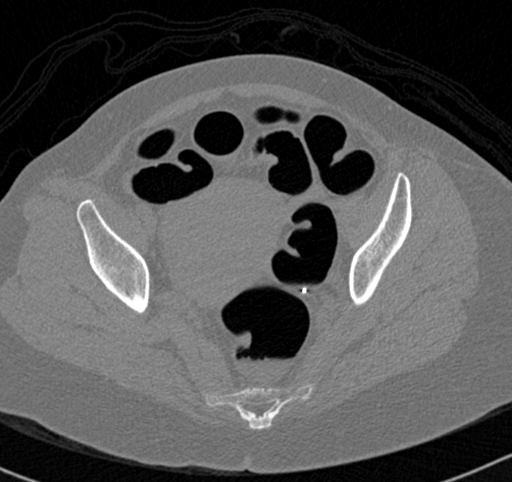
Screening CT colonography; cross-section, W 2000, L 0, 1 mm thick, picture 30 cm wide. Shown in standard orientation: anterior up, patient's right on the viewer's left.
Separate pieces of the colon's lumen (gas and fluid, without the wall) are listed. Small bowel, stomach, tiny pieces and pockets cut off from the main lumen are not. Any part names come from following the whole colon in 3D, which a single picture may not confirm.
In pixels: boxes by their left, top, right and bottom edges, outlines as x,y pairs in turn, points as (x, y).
Patient supine (lying on the back): fluid settles along the posterior wall.
The slice lies about 10 cm below the iliac crests. Colon lumen: 6 pieces.
| Part | Side | Place | Width | Content |
| --- | --- | --- | --- | --- |
| sigmoid colon | near the midline | (l=195, t=112, r=242, b=154) | 2.5 cm | filled with gas |
| upper rectum or lowest sigmoid colon | near the midline | (l=222, t=288, r=308, b=381) | 3.4 cm | fluid fills about 15%, untagged (10 HU), up to 15 mm deep, fluid at (l=238, t=356, r=290, b=381) |
| sigmoid colon | near the midline | outline (282,131,298,139,308,163,310,183,296,193,289,193,273,186,269,180,269,171,279,162,279,158,267,152,264,146,260,151,257,149,260,139,263,140,275,132) | 2.1 cm | gas only |
| sigmoid colon | near the midline | (l=258, t=107, r=282, b=121) | 0.8 cm | no fluid |
| sigmoid colon | on the patient's left | outline (309,204,322,205,330,210,335,224,336,243,323,279,312,288,299,289,293,286,294,281,283,281,277,277,272,261,280,251,295,258,300,257,298,250,289,244,289,238,295,231,309,230,312,222,308,218,294,221,292,217) | 2.1 cm | almost all gas |
| sigmoid colon | on the patient's left | outline (316,116,335,120,345,132,341,147,331,156,330,167,355,151,362,151,370,156,373,169,362,185,346,193,337,193,323,182,305,138,305,129) | 2.2 cm | gas-filled, no fluid |